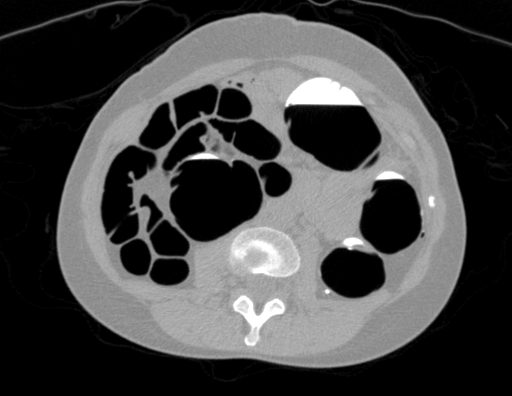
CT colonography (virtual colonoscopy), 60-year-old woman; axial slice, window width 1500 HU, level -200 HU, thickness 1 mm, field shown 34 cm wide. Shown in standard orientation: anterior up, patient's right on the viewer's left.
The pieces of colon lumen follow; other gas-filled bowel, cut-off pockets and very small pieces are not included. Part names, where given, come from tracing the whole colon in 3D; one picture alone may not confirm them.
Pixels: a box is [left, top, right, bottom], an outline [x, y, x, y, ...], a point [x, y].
Position: prone (lying on the front), as the fluid layers on the front side.
Height: about 5 cm above the iliac crests. Colon lumen: 4 pieces.
1. Loop of colon, on the patient's right: [170, 154, 261, 240]; 4.8 cm wide; a little fluid, contrast-tagged, about 880 HU, up to 5 mm deep, fluid at [193, 154, 217, 160].
2. Loop of colon, on the patient's left: [285, 77, 379, 169]; 4.9 cm wide; about 25% fluid, contrast-tagged, about 940 HU, up to 21 mm deep, fluid at [286, 77, 361, 107].
3. Loop of colon, on the patient's left: [322, 238, 383, 296]; 3.2 cm wide; fluid fills about 10%, contrast-tagged, about 660 HU, up to 9 mm deep, fluid at [340, 238, 362, 251].
4. Loop of colon, on the patient's left: [361, 171, 420, 252]; 3.9 cm wide; about 5% fluid, tagged (900 HU), up to 7 mm deep, fluid at [376, 171, 402, 181].